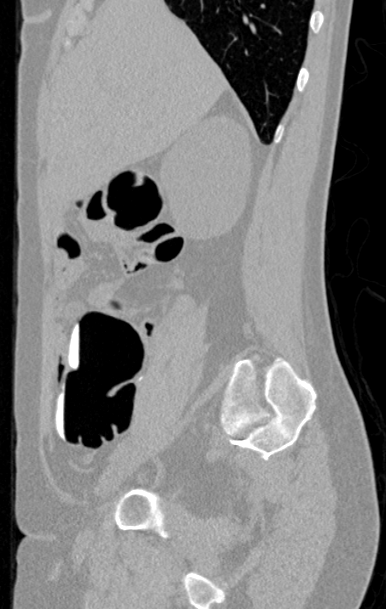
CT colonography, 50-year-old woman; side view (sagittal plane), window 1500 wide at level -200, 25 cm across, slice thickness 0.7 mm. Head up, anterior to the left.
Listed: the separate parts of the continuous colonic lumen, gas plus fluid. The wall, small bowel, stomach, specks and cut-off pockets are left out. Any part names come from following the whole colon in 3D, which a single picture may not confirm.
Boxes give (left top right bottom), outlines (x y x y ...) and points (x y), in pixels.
Position: prone (face down), as the fluid layers on the anterior side.
The plane lies 6 cm right of the midline. The open lumen of the colon shows in 2 places.
Cecum at (56 312 143 448): 4.5 cm wide, 10% of it is fluid, tagged bright, near 880 HU, up to 9 mm deep, fluid at (68 325 80 367) and (56 393 65 437). Hepatic flexure at (108 171 161 229): 2.6 cm wide, gas-filled, no fluid.